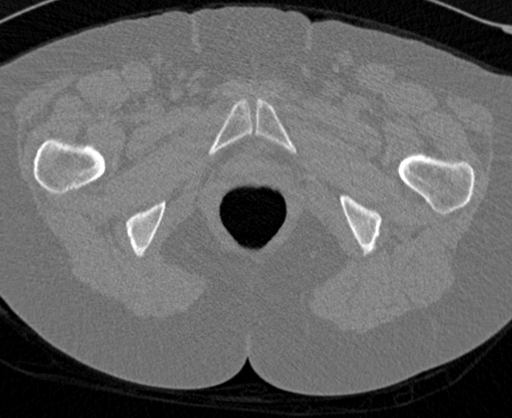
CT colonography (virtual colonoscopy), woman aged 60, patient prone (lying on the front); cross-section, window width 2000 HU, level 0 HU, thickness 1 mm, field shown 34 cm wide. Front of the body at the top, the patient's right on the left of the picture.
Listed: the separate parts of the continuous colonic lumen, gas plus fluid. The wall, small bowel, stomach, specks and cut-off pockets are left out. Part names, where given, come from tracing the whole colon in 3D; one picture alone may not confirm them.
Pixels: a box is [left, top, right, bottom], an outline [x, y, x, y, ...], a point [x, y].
The slice lies about 18 cm below the top of the iliac crests. Colon lumen: one piece.
1. Rectum, near the midline: [220, 188, 285, 247]; 3.6 cm wide; filled with gas.
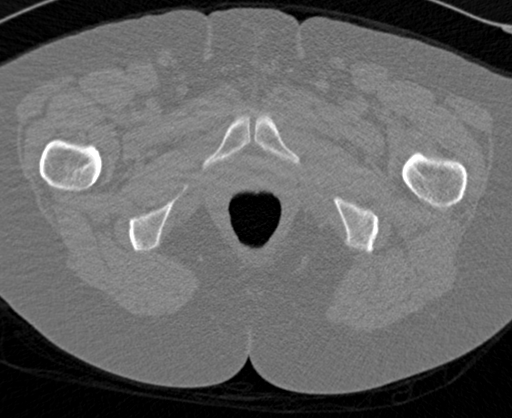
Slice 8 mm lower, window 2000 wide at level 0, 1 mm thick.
The open lumen of the colon shows in one place.
1. Rectum, near the midline: [229, 194, 280, 245]; 3.0 cm wide; filled with gas.
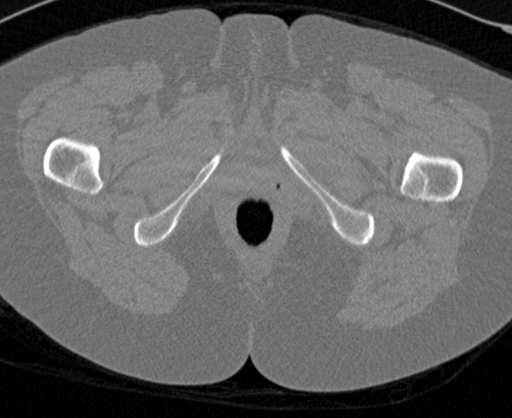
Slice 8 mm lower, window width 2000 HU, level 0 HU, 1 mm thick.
The open lumen of the colon shows in one place.
1. Rectum, near the midline: [237, 201, 272, 244]; 2.3 cm wide; gas only.